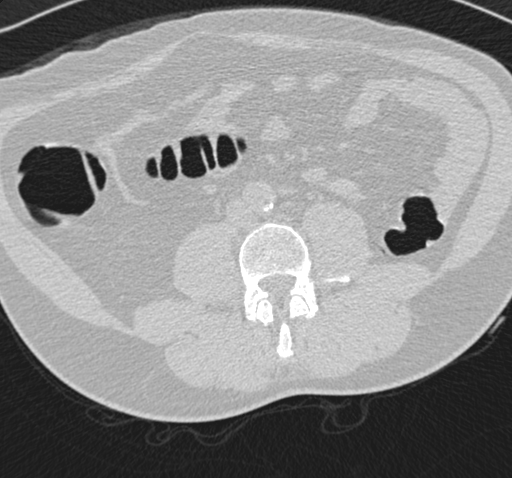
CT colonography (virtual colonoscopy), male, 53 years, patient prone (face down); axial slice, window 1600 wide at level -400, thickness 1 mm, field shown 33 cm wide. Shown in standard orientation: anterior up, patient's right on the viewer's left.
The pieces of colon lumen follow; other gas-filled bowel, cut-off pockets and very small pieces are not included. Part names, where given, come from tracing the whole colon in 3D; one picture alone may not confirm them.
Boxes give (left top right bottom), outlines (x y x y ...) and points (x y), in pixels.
The slice lies about 3 cm above the iliac crests. Colon lumen: 7 pieces.
1. Ascending colon, on the patient's right: (19 147 93 223); 3.9 cm wide; gas-filled, no fluid.
2. Ascending colon, on the patient's right: (86 154 104 188); 0.6 cm wide; gas-filled, no fluid.
3. Transverse colon, on the patient's right: (147 159 156 175); 0.5 cm wide; filled with gas.
4. Transverse colon, on the patient's right: (161 147 176 179); 1.0 cm wide; no fluid.
5. Transverse colon, on the patient's right: (181 136 214 176); 1.3 cm wide; gas only.
6. Transverse colon, on the patient's right: (217 136 236 166); 1.1 cm wide; filled with gas.
7. Descending colon, on the patient's left: outline (415 197 427 198 430 201 435 219 442 226 442 230 436 238 427 238 423 247 396 254 388 246 385 236 390 230 403 233 407 229 403 220 404 204 408 199); 2.0 cm wide; gas only.